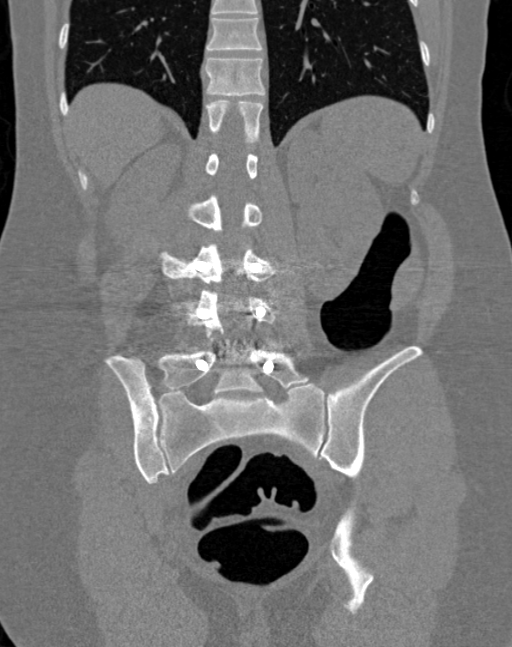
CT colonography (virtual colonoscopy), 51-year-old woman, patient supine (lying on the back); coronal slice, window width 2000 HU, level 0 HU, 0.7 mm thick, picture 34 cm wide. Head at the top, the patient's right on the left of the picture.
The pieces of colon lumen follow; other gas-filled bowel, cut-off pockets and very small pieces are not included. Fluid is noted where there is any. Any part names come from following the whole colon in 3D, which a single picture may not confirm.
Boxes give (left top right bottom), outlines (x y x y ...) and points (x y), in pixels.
The open lumen of the colon shows in 4 places.
Colon at outline (226 446 235 446 240 449 240 458 235 469 208 493 197 500 190 501 188 491 191 483 209 456 218 448): 1.8 cm wide. Colon, across the midline, at outline (266 453 275 458 286 456 301 468 313 484 313 505 306 511 300 509 296 499 290 506 285 505 275 500 275 485 270 489 269 497 259 485 256 494 260 500 250 507 249 513 212 515 206 525 198 529 193 524 194 519 203 514 211 501 240 475 254 456): 2.2 cm wide. Rectum, across the midline, at (198 519 307 584): 3.8 cm wide. Colon, on the patient's left, at outline (390 213 398 214 407 225 409 253 396 267 391 280 388 330 365 348 339 348 324 331 321 309 358 275): 3.9 cm wide.